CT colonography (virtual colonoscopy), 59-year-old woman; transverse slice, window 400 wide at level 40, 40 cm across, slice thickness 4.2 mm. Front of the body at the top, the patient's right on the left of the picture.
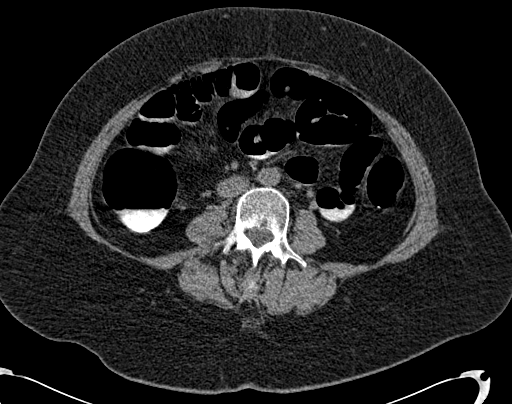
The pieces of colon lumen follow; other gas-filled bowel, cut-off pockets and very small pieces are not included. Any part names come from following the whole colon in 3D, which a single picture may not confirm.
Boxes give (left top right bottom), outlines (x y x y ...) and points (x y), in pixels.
The fluid lies against the back wall of the bowel, so the patient is supine.
Level: about 2 cm above the iliac crests. 2 separate pieces of colon lumen.
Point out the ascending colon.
On the patient's right, (104 150 175 232), 4.2 cm wide, 25% of it is fluid, tagged (350 HU), up to 21 mm deep, fluid at (116 206 167 232).
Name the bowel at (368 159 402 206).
Descending colon, 2.5 cm wide, no fluid.